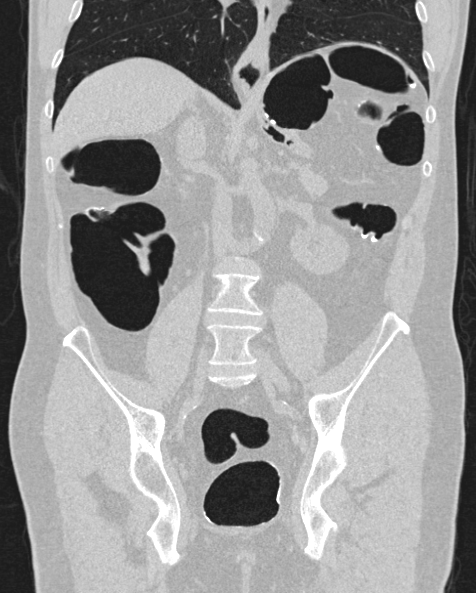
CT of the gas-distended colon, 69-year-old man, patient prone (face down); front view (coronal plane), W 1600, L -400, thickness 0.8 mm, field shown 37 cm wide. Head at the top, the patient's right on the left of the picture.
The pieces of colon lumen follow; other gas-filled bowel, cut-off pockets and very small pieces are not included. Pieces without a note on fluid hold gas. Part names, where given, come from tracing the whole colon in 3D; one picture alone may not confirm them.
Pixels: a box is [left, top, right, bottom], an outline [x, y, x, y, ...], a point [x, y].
The open lumen of the colon shows in 10 places.
1. Colonic loop, on the patient's right: [62, 139, 159, 195]; 4.3 cm wide.
2. Colonic loop, on the patient's right: [71, 203, 174, 330]; 4.8 cm wide.
3. Colonic loop, on the patient's right: [89, 208, 106, 217]; 0.6 cm wide; 45% of it is fluid, tagged bright, near 240 HU, fluid at [89, 208, 106, 209].
4. Colonic loop, near the midline: [202, 410, 268, 462]; 2.3 cm wide.
5. Rectum, near the midline: [204, 462, 278, 524]; 4.8 cm wide; gas-filled; some tagged residue lies along the wall.
6. Colonic loop, on the patient's left: [264, 55, 332, 128]; 4.5 cm wide; gas, with bright residue at its wall.
7. Colonic loop, on the patient's left: [329, 46, 406, 91]; 2.8 cm wide.
8. Colonic loop, on the patient's left: outline [356, 203, 361, 204, 362, 209, 365, 209, 368, 205, 379, 205, 390, 208, 394, 212, 394, 224, 379, 238, 376, 238, 376, 232, 374, 230, 371, 229, 364, 234, 364, 228, 357, 222, 353, 225, 348, 217, 340, 217, 334, 212, 335, 209]; 2.1 cm wide; gas-filled; some tagged residue lies along the wall.
9. Colonic loop, on the patient's left: [367, 105, 377, 117]; 0.6 cm wide.
10. Colonic loop, on the patient's left: [377, 105, 423, 165]; 3.2 cm wide.